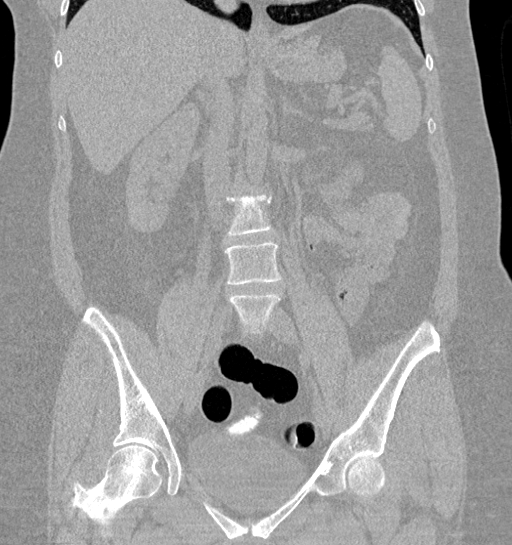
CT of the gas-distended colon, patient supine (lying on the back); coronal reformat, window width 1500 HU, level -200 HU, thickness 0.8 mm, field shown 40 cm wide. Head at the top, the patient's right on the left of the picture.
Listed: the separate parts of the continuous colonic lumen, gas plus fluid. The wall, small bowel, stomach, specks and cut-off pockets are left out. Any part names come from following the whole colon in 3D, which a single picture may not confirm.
Pixels: a box is [left, top, right, bottom], an outline [x, y, x, y, ...], a point [x, y].
Colon lumen: 3 pieces.
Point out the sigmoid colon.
On the patient's right, [202, 387, 230, 421], 2.2 cm wide, gas only; sigmoid colon near the rectum, near the midline, outline [234, 345, 246, 348, 253, 359, 262, 364, 290, 372, 297, 384, 293, 398, 277, 402, 272, 396, 266, 398, 262, 395, 251, 381, 231, 379, 222, 373, 219, 362, 221, 354], 2.6 cm wide, no fluid; on the patient's left, [296, 423, 313, 446], 1.2 cm wide, gas-filled, no fluid.